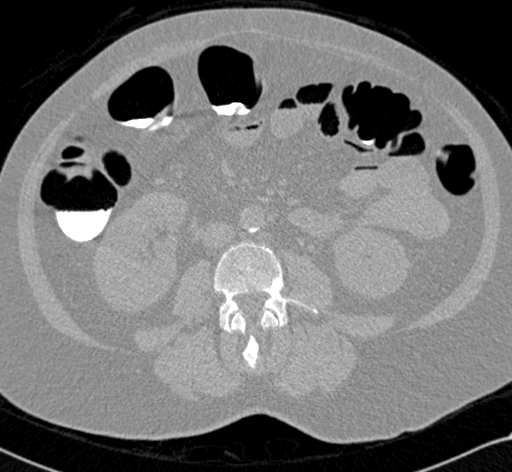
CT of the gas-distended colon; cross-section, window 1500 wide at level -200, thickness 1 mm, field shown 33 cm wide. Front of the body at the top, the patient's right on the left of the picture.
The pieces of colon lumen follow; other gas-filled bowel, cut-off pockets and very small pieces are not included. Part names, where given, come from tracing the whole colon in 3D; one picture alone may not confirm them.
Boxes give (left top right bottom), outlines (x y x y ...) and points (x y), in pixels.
Position: supine, as the fluid layers on the posterior side.
The slice lies about 3 cm above the iliac crests. The open lumen of the colon shows in 7 places.
| Part | Side | Place | Width | Content |
| --- | --- | --- | --- | --- |
| ascending colon | on the patient's right | (41 170 116 240) | 3.5 cm | about 35% fluid, contrast-tagged, about 1030 HU, up to 23 mm deep, fluid at (57 206 111 240) |
| ascending colon near the hepatic flexure | on the patient's right | (62 147 82 157) | 0.7 cm | no fluid |
| ascending colon | on the patient's right | (104 152 130 184) | 1.4 cm | filled with gas |
| transverse colon | on the patient's right | (108 67 173 127) | 3.0 cm | about 10% fluid, tagged (1980 HU), up to 7 mm deep, fluid at (121 117 152 127) |
| transverse colon | near the midline | (198 46 260 107) | 3.4 cm | gas, with bright residue at its wall |
| transverse colon | on the patient's left | outline (363 82 369 83 371 89 377 86 393 94 404 95 409 110 420 114 418 124 401 130 395 140 387 140 383 147 376 145 375 137 361 138 358 123 349 127 351 117 342 96 345 88 351 86 353 94) | 3.1 cm | filled with gas |
| descending colon | on the patient's left | (437 145 474 194) | 1.8 cm | filled with gas |